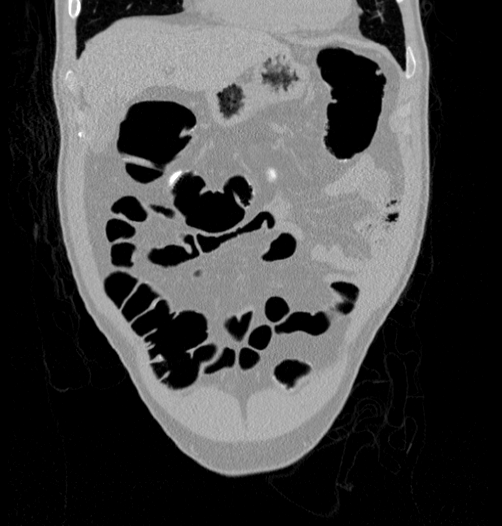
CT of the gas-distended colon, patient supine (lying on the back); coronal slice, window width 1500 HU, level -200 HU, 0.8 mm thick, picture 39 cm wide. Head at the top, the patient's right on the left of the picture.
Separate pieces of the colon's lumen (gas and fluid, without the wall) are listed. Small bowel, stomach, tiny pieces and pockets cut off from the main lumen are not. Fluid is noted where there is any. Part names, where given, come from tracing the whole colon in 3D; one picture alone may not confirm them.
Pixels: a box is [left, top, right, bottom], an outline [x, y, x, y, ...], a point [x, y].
Colon lumen: 8 pieces.
1. Ascending colon, on the patient's right: outline [117, 272, 125, 273, 136, 280, 129, 293, 122, 300, 119, 307, 107, 294, 105, 289, 106, 279, 111, 274]; 2.1 cm wide.
2. Hepatic flexure running into the ascending colon, on the patient's right: [118, 101, 195, 167]; 4.4 cm wide.
3. Ascending colon, on the patient's right: outline [141, 284, 145, 284, 149, 290, 156, 296, 145, 309, 128, 320, 122, 312, 122, 310, 128, 300, 137, 291]; 1.5 cm wide.
4. Ascending colon near the hepatic flexure, on the patient's right: outline [127, 164, 153, 169, 161, 172, 161, 174, 149, 181, 143, 182, 132, 177, 126, 169]; 1.1 cm wide.
5. Ascending colon near the cecum, on the patient's right: outline [162, 300, 168, 313, 173, 313, 172, 319, 182, 312, 193, 311, 205, 320, 206, 337, 184, 351, 190, 359, 200, 347, 214, 347, 210, 357, 198, 362, 194, 380, 182, 387, 162, 381, 169, 376, 170, 369, 160, 377, 154, 369, 153, 363, 167, 360, 161, 353, 151, 357, 149, 350, 156, 344, 145, 340, 158, 328, 153, 327, 139, 335, 132, 326, 135, 320, 153, 310]; 2.8 cm wide.
6. Transverse colon, on the patient's right: [173, 174, 251, 231]; 3.1 cm wide; gas, with bright residue at its wall.
7. Sigmoid colon, on the patient's left: outline [286, 360, 297, 361, 307, 366, 304, 373, 296, 376, 293, 379, 291, 385, 287, 382, 278, 379, 275, 374, 276, 367]; 1.6 cm wide.
8. Splenic flexure running into the transverse colon, on the patient's left: [317, 48, 385, 158]; 3.7 cm wide.